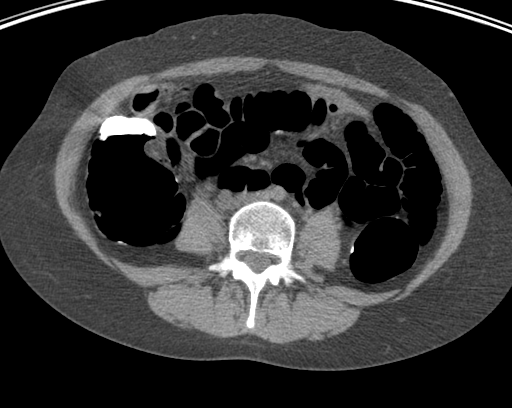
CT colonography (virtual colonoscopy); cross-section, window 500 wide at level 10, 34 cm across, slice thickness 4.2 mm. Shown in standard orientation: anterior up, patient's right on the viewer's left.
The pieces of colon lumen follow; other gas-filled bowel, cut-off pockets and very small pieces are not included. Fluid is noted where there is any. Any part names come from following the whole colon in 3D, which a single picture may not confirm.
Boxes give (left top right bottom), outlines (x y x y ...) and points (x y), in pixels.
Patient prone: fluid settles along the front wall.
Level: about 1 cm above the iliac crests. The open lumen of the colon shows in 5 places.
1. Cecum near the ascending colon, on the patient's right: (88 116 184 243); 4.7 cm wide; about 10% fluid, tagged bright, near 1640 HU, up to 16 mm deep, fluid at (102 116 153 139).
2. Transverse colon, near the midline: (232 101 240 117); 0.6 cm wide.
3. Transverse colon, near the midline: (245 92 309 128); 2.1 cm wide.
4. Transverse colon, on the patient's left: (315 101 324 121); 0.6 cm wide.
5. Descending colon near the sigmoid colon, on the patient's left: (351 219 416 280); 3.6 cm wide.